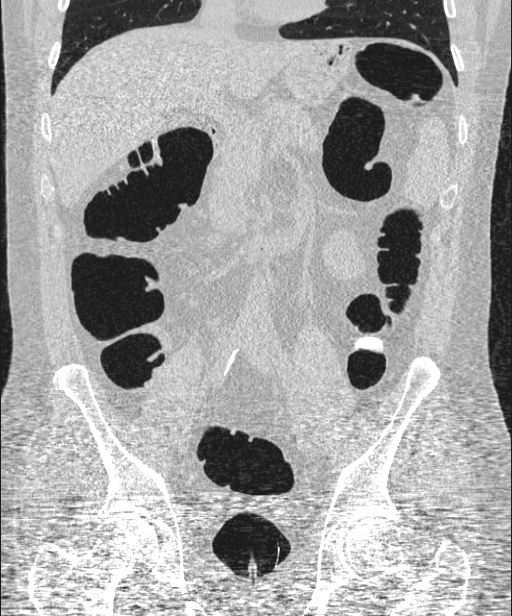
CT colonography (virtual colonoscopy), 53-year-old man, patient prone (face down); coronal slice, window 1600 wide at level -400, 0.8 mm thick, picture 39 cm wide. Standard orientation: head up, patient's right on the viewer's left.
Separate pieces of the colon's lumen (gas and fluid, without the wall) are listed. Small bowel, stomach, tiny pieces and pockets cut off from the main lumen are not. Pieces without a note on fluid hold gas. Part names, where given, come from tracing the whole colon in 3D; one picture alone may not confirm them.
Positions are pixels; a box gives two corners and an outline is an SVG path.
The open lumen of the colon shows in 13 places.
1. Colon, on the patient's right: x1=72 y1=253 x2=163 y2=339; 5.4 cm wide.
2. Colon, on the patient's right: outline M190 127L206 133L212 146L195 201L177 203L179 212L175 219L162 229L157 225V235L146 241L88 235L85 210L95 195L106 191L110 196L109 188L113 186L118 191V183L127 184L131 172L142 171L148 176L147 167H161L160 135Z; 4.0 cm wide.
3. Colon, on the patient's right: x1=101 y1=334 x2=163 y2=388; 3.2 cm wide.
4. Colon, on the patient's right: x1=128 y1=151 x2=139 y2=166; 0.7 cm wide.
5. Colon, on the patient's right: x1=139 y1=143 x2=152 y2=162; 0.9 cm wide.
6. Colon, near the midline: x1=197 y1=427 x2=293 y2=494; 4.1 cm wide.
7. Rectum, near the midline: outline M239 514L249 516L254 514L257 516L250 517L261 518L260 521L272 523L271 525L275 526L288 541L286 545H289L287 546L289 551L277 564L280 546L276 541V558L271 571L261 575L257 574L262 573L258 569V563L251 549L246 569L233 570L225 560H221L214 552L212 543L214 538L226 521Z; 2.9 cm wide; gas, with bright residue at its wall.
8. Colon, on the patient's left: x1=322 y1=98 x2=391 y2=200; 3.9 cm wide.
9. Colon, on the patient's left: x1=346 y1=294 x2=385 y2=331; 2.3 cm wide.
10. Colon, on the patient's left: x1=347 y1=350 x2=385 y2=389; 2.7 cm wide; gas, with bright residue at its wall.
11. Colon, on the patient's left: x1=356 y1=43 x2=441 y2=99; 3.6 cm wide.
12. Colon, on the patient's left: x1=356 y1=337 x2=381 y2=347; 0.9 cm wide; filled with fluid, tagged bright, near 1680 HU.
13. Colon, on the patient's left: x1=378 y1=210 x2=421 y2=312; 2.7 cm wide.